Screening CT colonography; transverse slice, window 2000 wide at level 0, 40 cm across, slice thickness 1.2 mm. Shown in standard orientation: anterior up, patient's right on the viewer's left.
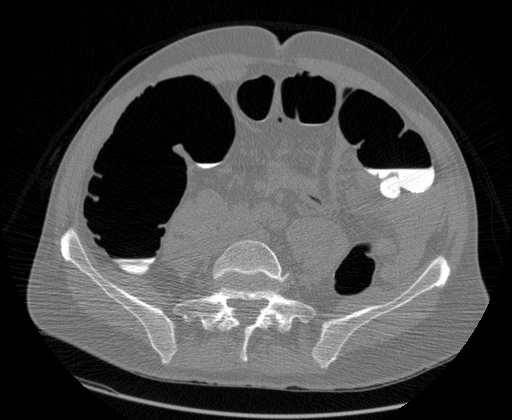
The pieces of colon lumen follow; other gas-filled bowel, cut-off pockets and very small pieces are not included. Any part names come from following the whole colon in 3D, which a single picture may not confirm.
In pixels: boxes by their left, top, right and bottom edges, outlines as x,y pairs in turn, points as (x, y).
The fluid lies against the back wall of the bowel, so the patient is supine (face up).
The slice lies about 2 cm below the top of the iliac crests. The open lumen of the colon shows in 5 places.
1. Stretch from the ascending colon to the cecum, on the patient's right: outline (184,76,197,77,215,89,230,110,234,135,219,163,211,167,198,166,182,143,171,146,184,161,185,187,168,219,156,226,164,232,153,253,154,260,146,271,132,273,96,242,101,236,88,226,84,215,86,197,93,202,100,197,88,190,89,183,94,176,102,178,94,169,95,162,127,107,148,87); 6.4 cm wide; 5% of it is fluid, contrast-tagged, about 750 HU, up to 14 mm deep, fluid at (l=196, t=162, r=219, b=167) and (l=113, t=256, r=154, b=273).
2. Sigmoid colon, near the midline: (l=237, t=75, r=273, b=119); 2.6 cm wide; gas only.
3. Sigmoid colon, on the patient's left: (l=282, t=72, r=335, b=122); 3.2 cm wide; gas, with bright residue at its wall.
4. Junction of the sigmoid and descending colon, on the patient's left: (l=335, t=245, r=374, b=294); 2.6 cm wide; filled with gas.
5. Transverse colon, on the patient's left: outline (356,90,368,92,397,113,403,123,398,138,408,130,419,135,432,167,432,182,426,190,402,189,398,195,381,192,380,179,368,172,358,157,357,151,365,139,351,143,340,126,342,105); 4.0 cm wide; 25% of it is fluid, tagged (1020 HU), up to 23 mm deep, fluid at (l=365, t=166, r=432, b=195).